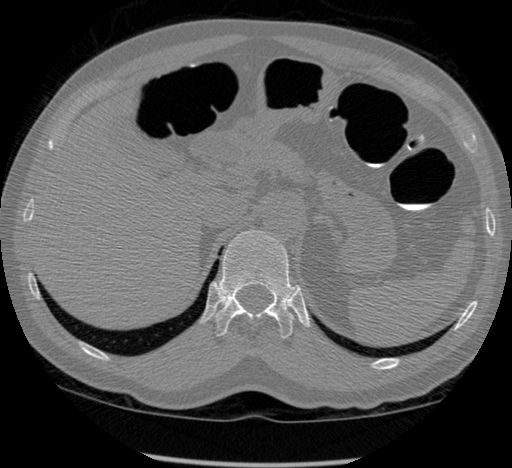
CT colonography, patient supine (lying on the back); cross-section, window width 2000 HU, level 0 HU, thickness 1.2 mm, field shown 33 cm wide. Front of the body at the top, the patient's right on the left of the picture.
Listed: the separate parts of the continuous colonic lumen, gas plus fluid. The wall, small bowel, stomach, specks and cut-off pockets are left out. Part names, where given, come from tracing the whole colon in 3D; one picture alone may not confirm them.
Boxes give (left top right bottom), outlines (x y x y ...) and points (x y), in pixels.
Level: about 15 cm above the top of the iliac crests. Colon lumen: 3 pieces.
1. Hepatic flexure, on the patient's right: (137 63 237 137); 3.5 cm wide; filled with gas.
2. Splenic flexure running into the transverse colon, on the patient's left: (331 84 407 162); 3.5 cm wide; gas, with bright residue at its wall.
3. Descending colon running into the splenic flexure, on the patient's left: (390 149 453 209); 3.2 cm wide; 5% of it is fluid, tagged bright, near 1320 HU, up to 4 mm deep, fluid at (400 203 430 209).
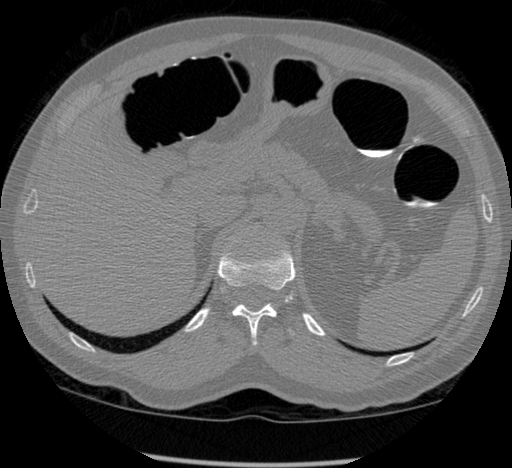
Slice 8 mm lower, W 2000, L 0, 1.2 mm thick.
Colon lumen: 4 pieces.
1. Hepatic flexure, on the patient's right: outline (212 57 221 60 237 89 239 99 234 107 225 115 217 115 205 130 190 135 178 131 180 139 168 144 157 141 154 147 143 151 127 130 123 108 127 96 135 92 133 84 154 73 160 78 166 69 188 59); 4.3 cm wide; gas only.
2. Transverse colon running into the hepatic flexure, near the midline: (230 62 248 91); 0.7 cm wide; gas only.
3. Transverse colon near the splenic flexure, on the patient's left: (333 79 407 156); 4.1 cm wide; about 5% fluid, contrast-tagged, about 1960 HU, up to 6 mm deep, fluid at (360 148 391 156).
4. Descending colon near the splenic flexure, on the patient's left: (395 145 458 207); 3.6 cm wide; 10% of it is fluid, tagged bright, near 470 HU, up to 7 mm deep, fluid at (407 197 437 207).
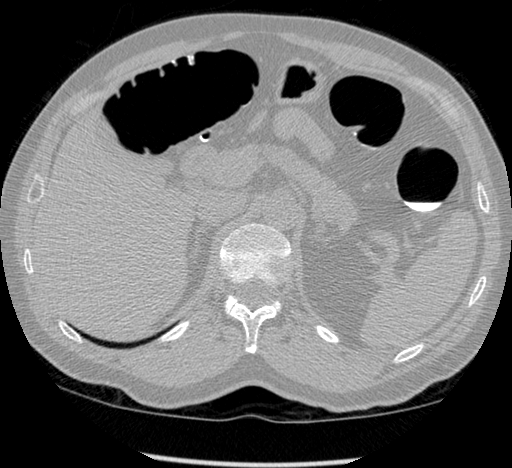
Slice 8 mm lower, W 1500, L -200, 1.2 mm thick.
The open lumen of the colon shows in 3 places.
1. Transverse colon running into the hepatic flexure, on the patient's right: outline (225 50 247 55 256 67 257 84 251 84 252 94 245 103 224 119 158 153 147 146 137 152 121 142 103 109 111 97 121 97 120 89 126 82 135 87 137 75 157 69 162 78 163 66 170 63 176 67 180 58 185 57 187 64 193 66 196 53); 4.4 cm wide; gas, with bright residue at its wall.
2. Transverse colon near the splenic flexure, on the patient's left: (330 76 403 145); 3.1 cm wide; gas-filled, no fluid.
3. Descending colon near the splenic flexure, on the patient's left: (397 148 457 210); 3.4 cm wide; 10% of it is fluid, tagged bright, near 1670 HU, up to 7 mm deep, fluid at (406 200 439 210).